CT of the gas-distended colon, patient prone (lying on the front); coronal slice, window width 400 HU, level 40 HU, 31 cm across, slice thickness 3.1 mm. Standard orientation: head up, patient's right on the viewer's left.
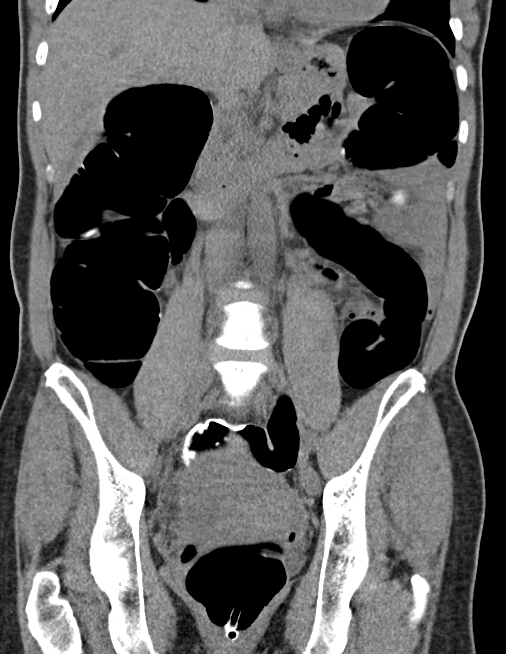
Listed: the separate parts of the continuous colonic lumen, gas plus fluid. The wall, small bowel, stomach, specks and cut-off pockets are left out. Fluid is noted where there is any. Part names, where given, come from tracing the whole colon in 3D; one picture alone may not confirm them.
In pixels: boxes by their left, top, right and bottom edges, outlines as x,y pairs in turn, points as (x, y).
Colon lumen: 8 pieces.
1. Loop of colon, on the patient's right: (l=52, t=222, r=167, b=358); 5.1 cm wide.
2. Loop of colon, on the patient's right: outline (154,86,190,87,207,99,211,112,209,128,186,182,171,196,153,192,164,201,157,212,127,212,100,205,92,210,89,220,63,233,56,218,57,205,75,176,81,179,80,171,88,171,87,159,99,146,106,145,119,161,121,154,109,143,109,137,133,137,130,128,108,130,106,115,111,104,127,91); 4.7 cm wide.
3. Loop of colon, on the patient's right: outline (134,363,138,363,138,366,133,373,132,378,121,384,108,383,107,381,100,378,89,367,123,366,124,364); 1.2 cm wide.
4. Rectum, near the midline: outline (235,550,247,550,263,560,279,563,284,574,283,584,244,627,239,626,245,603,243,594,235,600,224,622,217,623,208,613,206,604,188,588,188,576,196,565,216,553); 3.1 cm wide.
5. Loop of colon, near the midline: (l=209, t=423, r=222, b=438); 0.6 cm wide; gas-filled; some tagged residue lies along the wall.
6. Loop of colon, near the midline: outline (282,399,286,399,293,413,291,421,296,429,296,449,293,464,285,469,277,469,262,460,253,441,242,431,247,427,262,429,265,447,270,455,274,456,276,445,269,431,269,423,277,412); 1.6 cm wide.
7. Loop of colon, on the patient's left: outline (309,200,332,206,345,221,373,232,383,243,399,249,422,277,424,310,421,318,409,321,417,325,414,354,405,365,364,387,349,383,340,370,347,329,357,322,370,322,375,328,374,337,359,350,375,352,390,340,384,332,384,322,404,320,388,315,383,295,308,237,298,211,302,202); 2.8 cm wide.
8. Loop of colon, on the patient's left: (l=348, t=27, r=456, b=165); 3.5 cm wide.